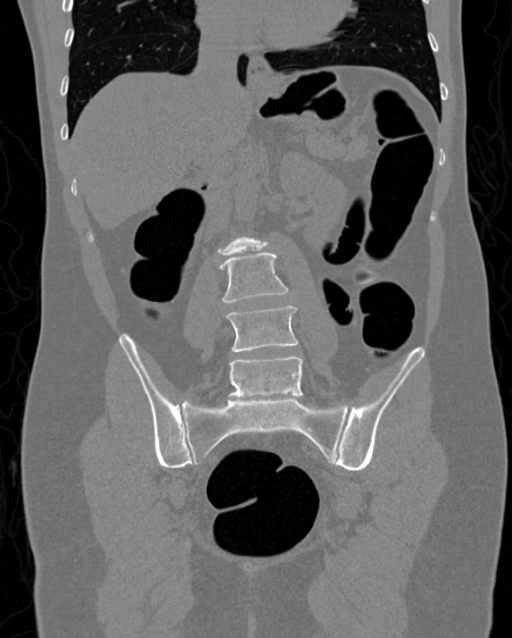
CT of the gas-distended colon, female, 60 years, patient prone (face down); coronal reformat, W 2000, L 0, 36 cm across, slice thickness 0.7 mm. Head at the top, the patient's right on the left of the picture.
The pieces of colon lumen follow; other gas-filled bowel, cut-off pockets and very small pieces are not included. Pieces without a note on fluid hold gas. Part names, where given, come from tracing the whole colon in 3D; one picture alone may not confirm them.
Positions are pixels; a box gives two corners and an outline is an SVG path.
5 separate pieces of colon lumen.
Hepatic flexure running into the ascending colon, on the patient's right, at outline M180 188L200 196L203 214L180 267L177 290L165 301L142 298L131 285V270L138 261L148 259L135 249L137 230L145 220L159 215L157 207L166 195Z: 3.6 cm wide. Rectum near the sigmoid colon, across the midline, at x1=207 y1=451 x2=318 y2=555: 4.2 cm wide. Descending colon, on the patient's left, at x1=360 y1=283 x2=413 y2=349: 3.1 cm wide. Descending colon, on the patient's left, at outline M420 135H425L431 146L430 172L403 232L385 257L376 258L366 250L374 229L370 209L376 163L388 144Z: 3.7 cm wide. Descending colon running into the splenic flexure, on the patient's left, at x1=374 y1=91 x2=422 y2=137: 2.4 cm wide.